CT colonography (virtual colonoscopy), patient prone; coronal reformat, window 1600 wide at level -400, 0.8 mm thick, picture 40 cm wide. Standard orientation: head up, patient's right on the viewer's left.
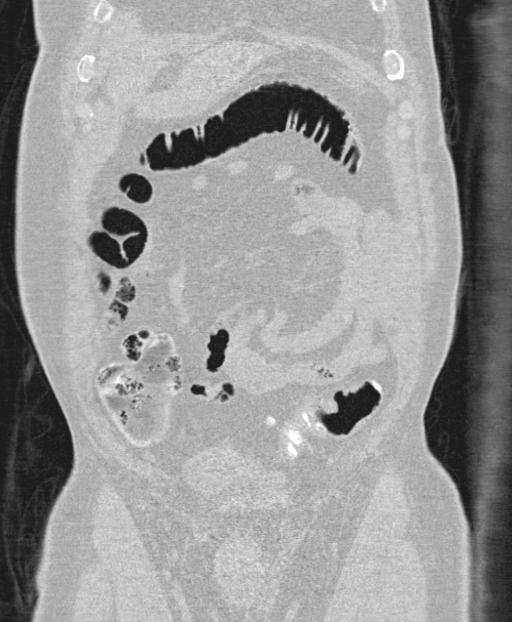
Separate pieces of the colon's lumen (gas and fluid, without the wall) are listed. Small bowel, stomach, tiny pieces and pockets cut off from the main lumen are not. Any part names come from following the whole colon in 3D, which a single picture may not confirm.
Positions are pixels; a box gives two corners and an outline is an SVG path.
Colon lumen: 3 pieces.
1. Cecum, on the patient's right: outline M143 332L151 342L163 337L170 339L169 354L176 357L165 366L173 370L171 375L177 378L178 387L161 392L168 407L164 430L150 441L136 443L120 428L100 389L109 390L115 385L114 380L105 381L101 377L109 368L126 367L134 359L128 355L129 349L133 351L139 343L146 344L141 337Z; 4.1 cm wide; part gas, part fluid.
2. Transverse colon near the hepatic flexure, across the midline: outline M274 84L311 90L342 114L341 119L348 124L338 159L330 155L331 146L325 151L321 148L330 130L328 122L315 140L323 116L307 136V122L297 130L299 112L293 113L292 108L280 131L262 130L194 164L160 169L150 166L147 149L158 135L163 134L169 153L172 133L178 136L191 129L195 139L203 141L209 119L217 116L222 122L232 103Z; 3.2 cm wide; no fluid.
3. Sigmoid colon, on the patient's left: outline M366 382L378 392L377 404L367 414L358 419L346 433H336L329 429L322 418L325 415L336 414L339 411V406L335 399L336 393L341 391V394L347 397L349 393H356L363 388Z; 2.0 cm wide; gas-filled; some tagged residue lies along the wall.